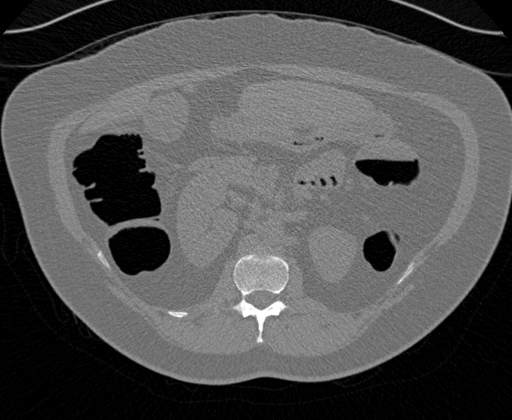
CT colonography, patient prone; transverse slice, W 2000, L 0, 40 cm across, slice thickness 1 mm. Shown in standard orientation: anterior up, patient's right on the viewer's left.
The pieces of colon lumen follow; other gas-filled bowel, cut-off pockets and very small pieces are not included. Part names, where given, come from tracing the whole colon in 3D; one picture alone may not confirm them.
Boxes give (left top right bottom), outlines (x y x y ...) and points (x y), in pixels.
The slice lies about 11 cm above the iliac crests. The open lumen of the colon shows in 4 places.
1. Transverse colon running into the hepatic flexure, on the patient's right: (73 135 160 224); 3.9 cm wide; gas-filled, no fluid.
2. Hepatic flexure, on the patient's right: (109 227 169 274); 3.4 cm wide; filled with gas.
3. Transverse colon, on the patient's left: (356 160 417 184); 1.7 cm wide; no fluid.
4. Descending colon near the left colic (splenic) flexure, on the patient's left: (364 231 394 270); 2.3 cm wide; filled with gas.